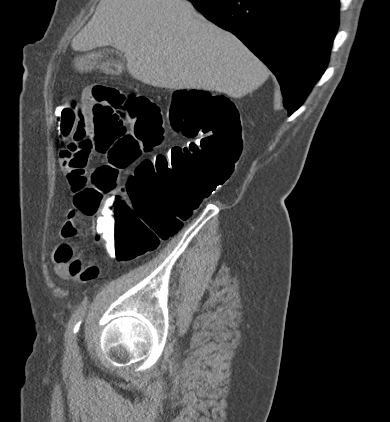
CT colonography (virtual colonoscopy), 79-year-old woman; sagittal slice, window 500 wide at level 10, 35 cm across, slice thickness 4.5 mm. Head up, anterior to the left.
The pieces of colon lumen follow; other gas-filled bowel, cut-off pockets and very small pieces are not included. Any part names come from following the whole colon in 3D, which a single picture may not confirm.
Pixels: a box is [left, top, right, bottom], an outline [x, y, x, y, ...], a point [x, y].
Position: prone, as the fluid layers on the front side.
The plane lies 9 cm right of the midline. 3 separate pieces of colon lumen.
| Part | Place | Width | Content |
| --- | --- | --- | --- |
| transverse colon | [56, 107, 73, 133] | 1.4 cm | both gas and fluid |
| cecum | outline [118, 201, 123, 202, 154, 235, 158, 241, 155, 247, 129, 258, 119, 259, 110, 254, 103, 233, 97, 230, 97, 219, 103, 215, 101, 212, 103, 208, 116, 208] | 3.6 cm | fluid fills about 30%, tagged (790 HU), up to 19 mm deep, fluid at [97, 208, 117, 256] |
| stretch from the right colic (hepatic) flexure to the cecum | outline [178, 91, 195, 91, 194, 97, 200, 91, 210, 97, 228, 99, 237, 111, 241, 146, 229, 175, 185, 219, 175, 214, 173, 217, 181, 225, 163, 238, 139, 214, 127, 185, 144, 162, 150, 162, 157, 174, 156, 159, 162, 156, 166, 167, 172, 170, 173, 148, 182, 154, 185, 148, 192, 155, 191, 143, 202, 150, 202, 139, 213, 135, 211, 129, 204, 132, 201, 126, 194, 135, 186, 135, 182, 132, 186, 122, 183, 116, 177, 128, 173, 127, 170, 110, 173, 94] | 4.3 cm | gas, with bright residue at its wall |